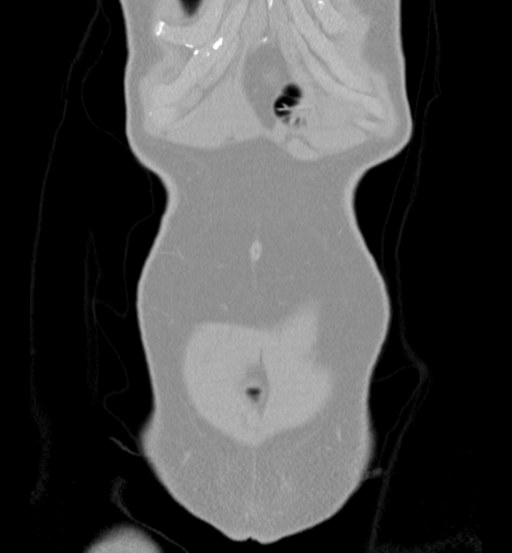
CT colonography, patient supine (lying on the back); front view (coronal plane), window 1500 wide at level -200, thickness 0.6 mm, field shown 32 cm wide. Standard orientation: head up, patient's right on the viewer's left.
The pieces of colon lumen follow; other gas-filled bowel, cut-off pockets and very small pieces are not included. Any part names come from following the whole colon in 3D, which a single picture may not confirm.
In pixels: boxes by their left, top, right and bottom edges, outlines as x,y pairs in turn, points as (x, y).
One piece of colon lumen.
1. Transverse colon near the left colic (splenic) flexure, near the midline: (l=276, t=87, r=297, b=107); 0.5 cm wide; gas only.